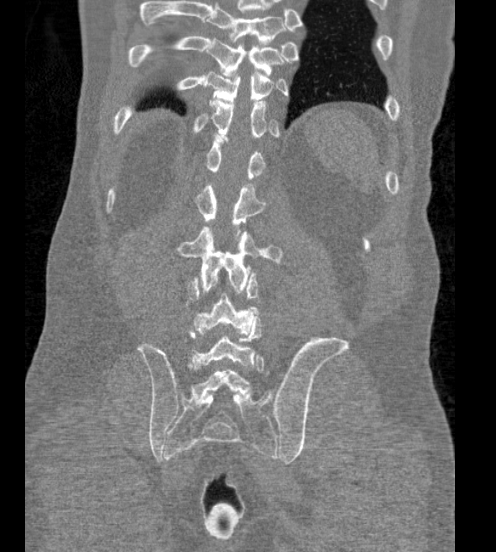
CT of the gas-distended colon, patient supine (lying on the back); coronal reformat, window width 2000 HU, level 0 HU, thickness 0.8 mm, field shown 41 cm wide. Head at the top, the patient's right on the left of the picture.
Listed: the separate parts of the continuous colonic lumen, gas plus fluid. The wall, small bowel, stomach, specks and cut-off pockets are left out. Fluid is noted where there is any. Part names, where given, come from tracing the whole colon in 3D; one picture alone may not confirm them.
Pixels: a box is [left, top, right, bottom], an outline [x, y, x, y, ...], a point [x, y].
Colon lumen: one piece.
1. Rectum: [201, 479, 244, 539]; 3.1 cm wide; both gas and fluid.